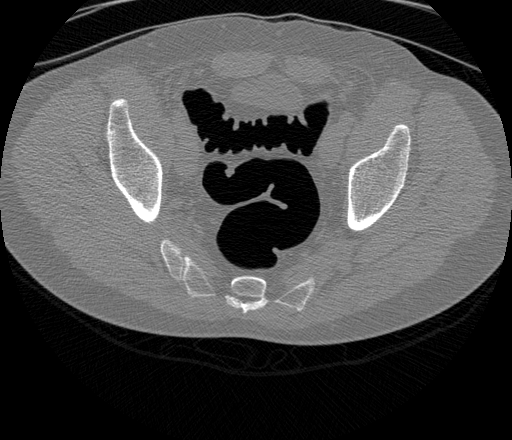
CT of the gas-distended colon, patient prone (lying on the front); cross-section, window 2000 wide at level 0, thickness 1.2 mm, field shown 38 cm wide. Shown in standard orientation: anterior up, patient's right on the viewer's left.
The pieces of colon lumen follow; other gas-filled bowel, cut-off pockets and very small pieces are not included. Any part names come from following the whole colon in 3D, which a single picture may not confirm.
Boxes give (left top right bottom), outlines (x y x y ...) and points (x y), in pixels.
Level: about 11 cm below the top of the iliac crests. Colon lumen: 2 pieces.
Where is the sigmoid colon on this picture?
Across the midline, outline (198 89 208 93 213 103 222 105 221 119 231 118 233 131 240 127 240 122 250 122 254 126 259 119 266 126 270 116 285 116 288 124 295 116 308 128 304 112 317 103 325 103 328 113 308 155 304 155 300 147 294 153 283 141 269 149 253 143 250 149 244 147 236 152 230 148 222 152 217 146 207 151 205 146 210 138 205 136 202 140 183 101 186 91), 2.1 cm wide, gas-filled, no fluid; sigmoid colon near the rectum, across the midline, (203 158 319 267), 4.1 cm wide, filled with gas.